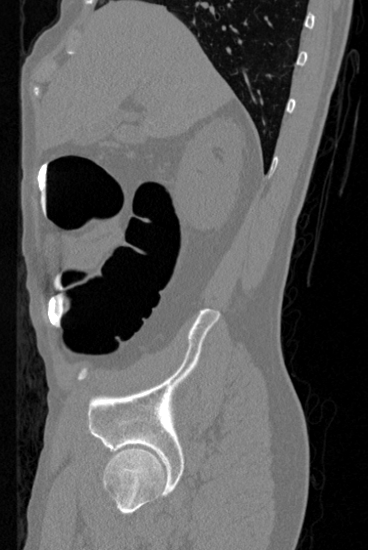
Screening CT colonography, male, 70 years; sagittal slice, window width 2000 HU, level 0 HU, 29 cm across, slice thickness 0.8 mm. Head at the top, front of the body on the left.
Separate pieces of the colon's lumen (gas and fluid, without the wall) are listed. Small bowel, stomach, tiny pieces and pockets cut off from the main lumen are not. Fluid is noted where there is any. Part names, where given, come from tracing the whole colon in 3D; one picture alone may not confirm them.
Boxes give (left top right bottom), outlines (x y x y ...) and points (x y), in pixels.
The fluid lies against the anterior wall of the bowel, so the patient is prone (face down).
The plane lies 8 cm right of the midline. The open lumen of the colon shows in 2 places.
1. Colon: (37 156 122 228); 5.1 cm wide; fluid fills about 10%, tagged bright, near 1250 HU, up to 10 mm deep, fluid at (37 163 49 213).
2. Colon: outline (147 182 164 188 178 221 179 247 170 277 157 292 158 301 148 317 140 319 139 328 127 339 113 337 118 343 116 348 102 353 75 351 65 343 64 330 51 324 46 314 49 300 57 295 55 280 66 271 84 273 81 279 62 287 62 307 66 313 72 299 66 292 101 278 102 267 117 248 128 247 141 255 147 254 125 237 132 217 145 223 152 221 133 211 137 189); 4.7 cm wide; fluid fills about 5%, tagged bright, near 990 HU, up to 16 mm deep, fluid at (46 276 65 328).